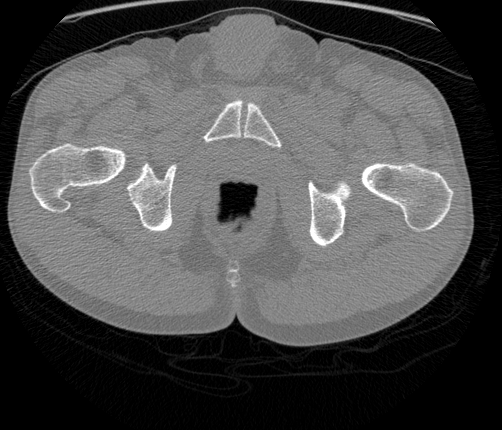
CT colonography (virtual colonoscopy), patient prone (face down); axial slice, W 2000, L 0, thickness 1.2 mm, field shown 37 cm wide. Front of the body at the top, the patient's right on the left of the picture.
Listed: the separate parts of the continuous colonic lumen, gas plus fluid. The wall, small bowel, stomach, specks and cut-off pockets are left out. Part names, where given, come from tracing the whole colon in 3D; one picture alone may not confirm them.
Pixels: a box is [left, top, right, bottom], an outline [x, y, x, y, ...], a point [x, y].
Height: about 17 cm below the iliac crests. Colon lumen: one piece.
1. Rectum, near the midline: [219, 183, 256, 219]; 2.2 cm wide; filled with gas.